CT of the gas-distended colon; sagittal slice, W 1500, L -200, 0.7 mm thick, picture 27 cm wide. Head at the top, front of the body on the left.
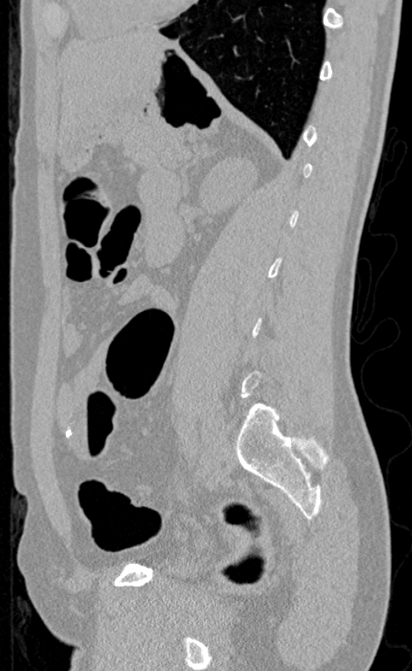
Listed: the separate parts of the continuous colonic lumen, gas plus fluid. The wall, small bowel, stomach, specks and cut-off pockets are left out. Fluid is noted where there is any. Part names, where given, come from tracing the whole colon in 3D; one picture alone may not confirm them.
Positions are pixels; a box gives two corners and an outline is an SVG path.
Position: prone, as the fluid layers on the anterior side.
The plane lies 3 cm left of the midline. 6 separate pieces of colon lumen.
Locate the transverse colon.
Outline M78 178H87L95 186L74 198L96 201L107 210L99 226L96 242L92 246H86L75 238H69L67 233L64 214L68 202L64 199V193L65 189Z, 2.4 cm wide.
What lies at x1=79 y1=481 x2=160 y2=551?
Sigmoid colon, 3.2 cm wide.
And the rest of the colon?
Sigmoid colon, x1=65 y1=392 x2=114 y2=458, 2.6 cm wide, fluid fills about 45%, not tagged, about 40 HU, up to 17 mm deep, fluid at x1=65 y1=393 x2=90 y2=458.
Sigmoid colon, x1=106 y1=308 x2=173 y2=398, 3.7 cm wide.
Rectum, x1=225 y1=558 x2=262 y2=582, 1.4 cm wide.
Rectum near the sigmoid colon, x1=226 y1=505 x2=251 y2=523, 1.2 cm wide.